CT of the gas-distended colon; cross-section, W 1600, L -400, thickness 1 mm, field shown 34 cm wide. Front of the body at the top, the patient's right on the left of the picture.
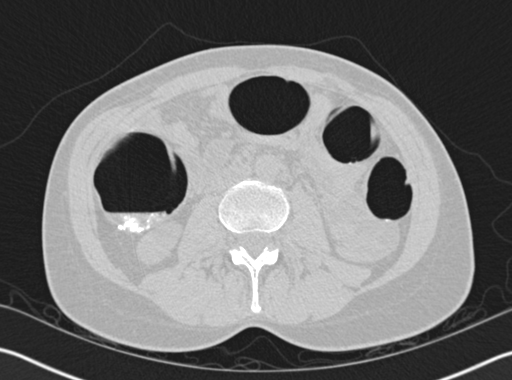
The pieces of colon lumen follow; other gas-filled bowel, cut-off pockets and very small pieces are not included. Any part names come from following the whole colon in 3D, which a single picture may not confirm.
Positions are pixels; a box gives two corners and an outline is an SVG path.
Position: supine (face up), as the fluid layers on the back side.
The slice lies about 5 cm above the iliac crests. The open lumen of the colon shows in 4 places.
1. Ascending colon, on the patient's right: x1=94 y1=133 x2=186 y2=233; 5.1 cm wide; fluid fills about 15%, near 160 HU, up to 16 mm deep, fluid at x1=106 y1=210 x2=170 y2=233.
2. Transverse colon, near the midline: x1=229 y1=77 x2=308 y2=134; 3.8 cm wide; no fluid.
3. Transverse colon, on the patient's left: x1=323 y1=107 x2=377 y2=162; 3.0 cm wide; gas only.
4. Descending colon, on the patient's left: x1=367 y1=158 x2=411 y2=218; 2.7 cm wide; gas only.
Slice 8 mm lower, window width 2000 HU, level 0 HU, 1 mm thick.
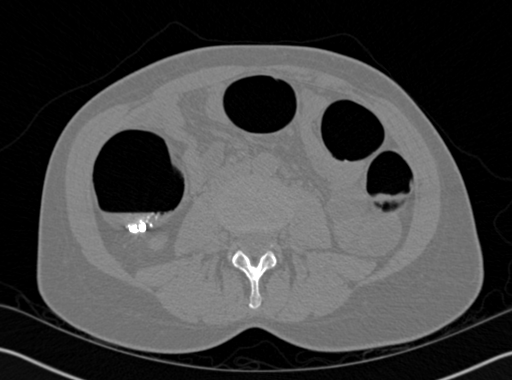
4 separate pieces of colon lumen.
1. Ascending colon, on the patient's right: x1=93 y1=130 x2=183 y2=233; 5.3 cm wide; fluid fills about 15%, tagged bright, near 230 HU, up to 15 mm deep, fluid at x1=104 y1=211 x2=165 y2=233.
2. Transverse colon, near the midline: x1=224 y1=76 x2=295 y2=132; 3.8 cm wide; filled with gas.
3. Transverse colon, on the patient's left: x1=322 y1=100 x2=383 y2=160; 3.7 cm wide; filled with gas.
4. Descending colon, on the patient's left: x1=367 y1=151 x2=411 y2=193; 2.6 cm wide; no fluid.
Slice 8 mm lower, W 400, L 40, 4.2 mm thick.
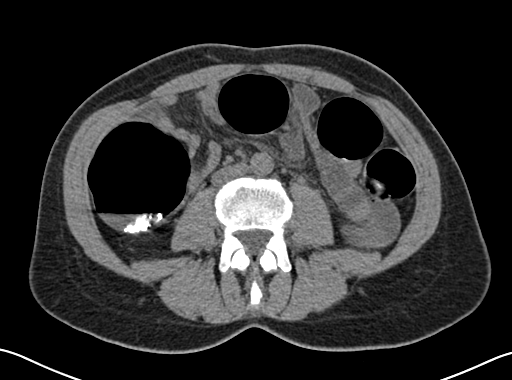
The open lumen of the colon shows in 4 places.
1. Ascending colon, on the patient's right: x1=89 y1=124 x2=187 y2=233; 4.8 cm wide; 15% of it is fluid, up to 17 mm deep, fluid at x1=98 y1=209 x2=163 y2=233.
2. Transverse colon, near the midline: x1=220 y1=76 x2=287 y2=132; 3.8 cm wide; gas only.
3. Transverse colon, on the patient's left: x1=319 y1=99 x2=381 y2=157; 3.6 cm wide; gas only.
4. Descending colon, on the patient's left: outline M383 151L397 153L409 163L412 169L413 184L402 195H393L391 193L393 190L392 184L373 175L368 170L370 162Z; 2.0 cm wide; gas only.